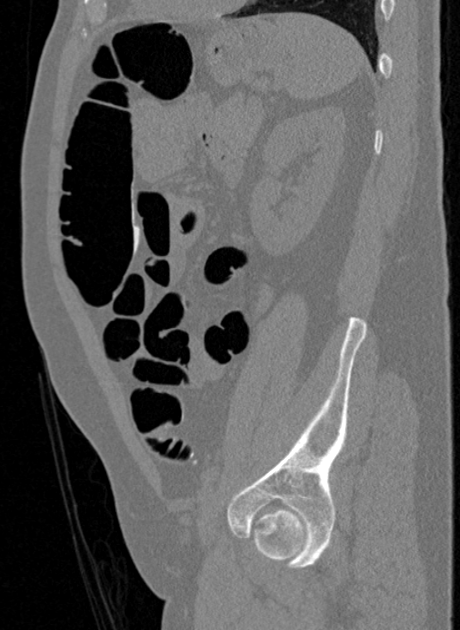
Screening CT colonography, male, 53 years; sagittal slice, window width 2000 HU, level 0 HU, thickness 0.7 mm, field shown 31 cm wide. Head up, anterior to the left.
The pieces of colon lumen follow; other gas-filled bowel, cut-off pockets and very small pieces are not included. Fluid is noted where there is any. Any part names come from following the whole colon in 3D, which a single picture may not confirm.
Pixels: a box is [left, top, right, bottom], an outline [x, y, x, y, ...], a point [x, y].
Position: supine, as the fluid layers on the back side.
The plane lies 7 cm left of the midline. The open lumen of the colon shows in 7 places.
1. Transverse colon: [59, 101, 138, 306]; 4.3 cm wide; under 5% fluid, contrast-tagged, about 640 HU, up to 5 mm deep, fluid at [131, 214, 138, 254].
2. Transverse colon near the left colic (splenic) flexure: outline [107, 81, 114, 81, 115, 83, 120, 84, 125, 88, 126, 91, 124, 92, 124, 95, 126, 97, 126, 106, 107, 102, 106, 100, 93, 98, 89, 96, 89, 94, 98, 85, 106, 83]; 1.4 cm wide.
3. Transverse colon near the left colic (splenic) flexure: [93, 46, 118, 77]; 1.4 cm wide.
4. Left colic (splenic) flexure: [113, 24, 191, 98]; 3.7 cm wide.
5. Sigmoid colon: [131, 388, 180, 432]; 2.3 cm wide.
6. Sigmoid colon: [148, 439, 171, 453]; 0.6 cm wide.
7. Sigmoid colon: [167, 441, 181, 458]; 0.5 cm wide.